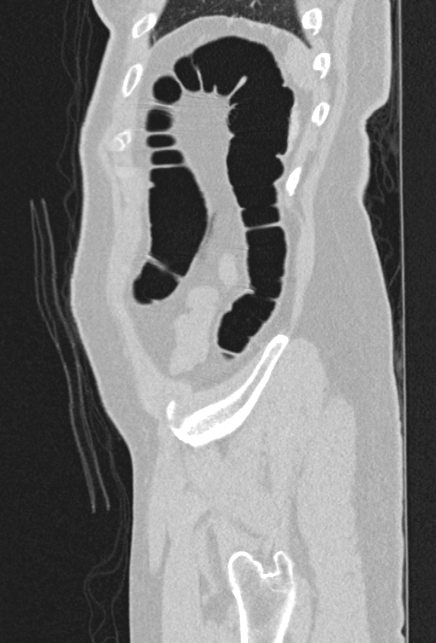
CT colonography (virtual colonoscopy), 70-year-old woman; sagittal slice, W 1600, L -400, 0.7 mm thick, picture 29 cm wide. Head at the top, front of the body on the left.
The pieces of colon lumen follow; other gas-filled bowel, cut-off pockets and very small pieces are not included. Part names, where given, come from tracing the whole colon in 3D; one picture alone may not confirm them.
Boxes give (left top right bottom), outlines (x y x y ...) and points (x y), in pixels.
Position: supine (lying on the back), as the fluid layers on the posterior side.
The plane lies 11 cm left of the midline. The open lumen of the colon shows in 7 places.
| Part | Place | Width | Content |
| --- | --- | --- | --- |
| transverse colon | outline (176 167 186 168 192 175 203 199 205 229 184 275 168 272 176 282 170 293 142 302 135 296 134 283 146 263 162 272 169 271 151 252 150 189 155 186 151 172) | 3.7 cm | no fluid |
| transverse colon | (147 110 169 131) | 1.3 cm | no fluid |
| transverse colon | (148 135 173 146) | 0.8 cm | gas-filled, no fluid |
| transverse colon | (152 150 181 163) | 0.9 cm | filled with gas |
| splenic flexure running into the transverse colon | (154 77 180 103) | 1.6 cm | no fluid |
| descending colon running into the splenic flexure | outline (231 36 266 48 279 70 281 86 292 93 289 109 296 111 297 130 289 149 274 155 282 166 271 184 275 192 271 206 277 210 278 218 253 226 243 220 245 208 238 202 227 165 235 136 228 126 229 115 238 104 230 104 230 99 248 77 243 74 232 90 223 94 215 84 211 91 205 90 197 64 192 64 199 83 197 90 183 85 175 72 178 60 191 57 210 42) | 4.2 cm | a little fluid, near 130 HU, up to 8 mm deep, fluid at (286 109 297 149) |
| descending colon | outline (269 227 279 227 283 233 285 252 282 275 278 277 280 290 274 298 269 297 274 302 272 310 255 333 247 336 240 351 231 351 219 345 222 320 232 310 234 302 244 295 253 295 256 288 249 273 247 232) | 2.4 cm | gas only |